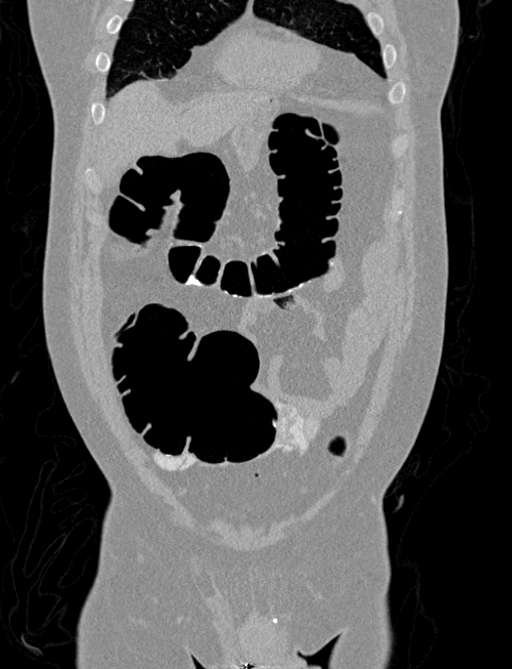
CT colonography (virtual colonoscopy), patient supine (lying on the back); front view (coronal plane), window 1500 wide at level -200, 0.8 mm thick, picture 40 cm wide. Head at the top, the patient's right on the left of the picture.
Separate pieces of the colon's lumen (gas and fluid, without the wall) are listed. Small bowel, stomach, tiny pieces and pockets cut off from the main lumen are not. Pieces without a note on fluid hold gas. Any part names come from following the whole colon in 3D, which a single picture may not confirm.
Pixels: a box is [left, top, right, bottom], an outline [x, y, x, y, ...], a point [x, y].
5 separate pieces of colon lumen.
| Part | Side | Place | Width | Content |
| --- | --- | --- | --- | --- |
| stretch from the transverse colon to the ascending colon | on the patient's right | outline [197, 153, 219, 159, 228, 178, 224, 207, 212, 222, 214, 228, 209, 238, 184, 240, 200, 245, 196, 262, 201, 264, 207, 256, 219, 262, 215, 280, 201, 285, 177, 280, 169, 264, 169, 253, 174, 247, 171, 245, 182, 242, 174, 235, 185, 205, 180, 189, 168, 196, 171, 203, 161, 207, 164, 212, 160, 222, 157, 227, 146, 229, 144, 235, 148, 238, 144, 241, 133, 242, 110, 225, 110, 211, 118, 196, 139, 210, 146, 210, 120, 190, 127, 171, 143, 174, 137, 164, 140, 158, 172, 159] | 3.8 cm | under 5% fluid, contrast-tagged, about 700 HU, fluid at [185, 261, 204, 284] |
| cecum near the ascending colon | on the patient's right | [113, 304, 276, 462] | 6.5 cm | gas, with bright residue at its wall |
| transverse colon | on the patient's left | outline [289, 113, 316, 120, 320, 135, 307, 127, 304, 133, 324, 142, 321, 151, 331, 147, 336, 154, 331, 160, 337, 166, 326, 171, 340, 173, 332, 189, 340, 189, 341, 196, 330, 201, 339, 208, 324, 217, 335, 218, 337, 228, 320, 240, 333, 241, 334, 253, 324, 273, 270, 297, 230, 293, 221, 287, 227, 263, 246, 265, 251, 289, 251, 263, 256, 267, 266, 254, 281, 265, 274, 250, 286, 244, 275, 237, 283, 222, 278, 179, 286, 175, 273, 170, 270, 155, 278, 150, 268, 141, 279, 130, 275, 120] | 3.9 cm | under 5% fluid, tagged (290 HU), fluid at [255, 295, 274, 297] |
| left colic (splenic) flexure | on the patient's left | [323, 124, 337, 143] | 0.9 cm | gas |
| sigmoid colon | on the patient's left | [330, 437, 344, 454] | 1.0 cm | gas |